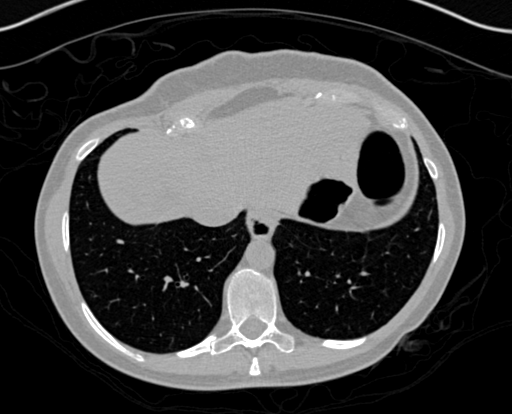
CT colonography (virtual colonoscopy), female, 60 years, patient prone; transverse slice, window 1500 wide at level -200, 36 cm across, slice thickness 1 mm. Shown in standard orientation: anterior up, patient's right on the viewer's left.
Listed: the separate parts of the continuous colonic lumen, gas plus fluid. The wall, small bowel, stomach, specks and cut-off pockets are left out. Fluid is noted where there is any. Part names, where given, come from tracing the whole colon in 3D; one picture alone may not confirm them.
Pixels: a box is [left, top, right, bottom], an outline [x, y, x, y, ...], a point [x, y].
Level: about 18 cm above the iliac crests. The open lumen of the colon shows in one place.
| Part | Side | Place | Width |
| --- | --- | --- | --- |
| left colic (splenic) flexure | on the patient's left | [358, 132, 403, 204] | 3.2 cm |